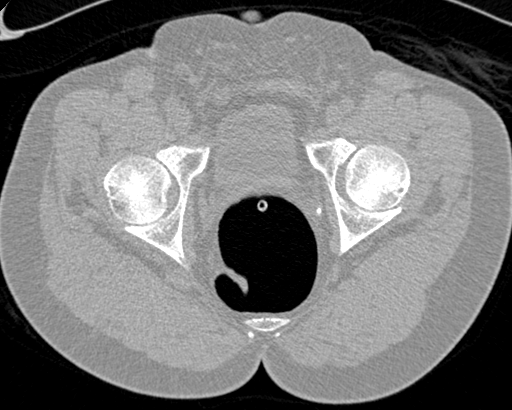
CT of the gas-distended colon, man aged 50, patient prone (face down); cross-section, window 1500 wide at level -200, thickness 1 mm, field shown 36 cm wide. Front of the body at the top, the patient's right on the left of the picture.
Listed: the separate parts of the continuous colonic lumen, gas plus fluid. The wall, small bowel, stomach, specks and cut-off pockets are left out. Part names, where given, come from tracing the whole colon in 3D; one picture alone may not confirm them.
Pixels: a box is [left, top, right, bottom], an outline [x, y, x, y, ...], a point [x, y].
Level: about 14 cm below the iliac crests. One piece of colon lumen.
1. Rectum, near the midline: [215, 196, 316, 312]; 5.9 cm wide; filled with gas.
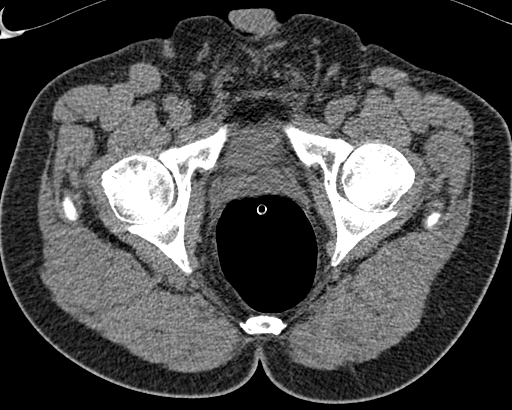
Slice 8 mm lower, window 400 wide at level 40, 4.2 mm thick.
One piece of colon lumen.
1. Rectum, near the midline: [217, 194, 315, 311]; 6.6 cm wide; almost all gas.
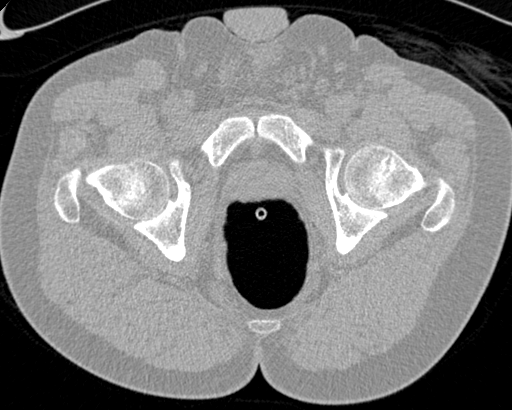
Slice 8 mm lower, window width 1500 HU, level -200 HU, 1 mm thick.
One piece of colon lumen.
1. Rectum, near the midline: [224, 192, 307, 308]; 5.5 cm wide; almost all gas.